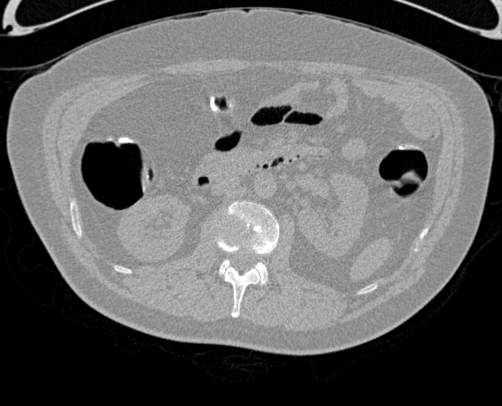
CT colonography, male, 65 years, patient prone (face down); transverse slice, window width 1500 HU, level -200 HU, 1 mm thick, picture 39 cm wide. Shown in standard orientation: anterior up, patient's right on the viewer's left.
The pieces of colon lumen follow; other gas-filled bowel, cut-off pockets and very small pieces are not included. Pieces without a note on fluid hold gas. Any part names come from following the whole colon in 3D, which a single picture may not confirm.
In pixels: boxes by their left, top, right and bottom edges, outlines as x,y pairs in turn, points as (x, y).
The slice lies about 8 cm above the top of the iliac crests. Colon lumen: 3 pieces.
1. Ascending colon, on the patient's right: (l=82, t=143, r=142, b=208); 4.2 cm wide; gas-filled; some tagged residue lies along the wall.
2. Descending colon, on the patient's left: (l=379, t=150, r=426, b=179); 1.8 cm wide.
3. Descending colon, on the patient's left: (l=395, t=184, r=417, b=194); 0.7 cm wide.